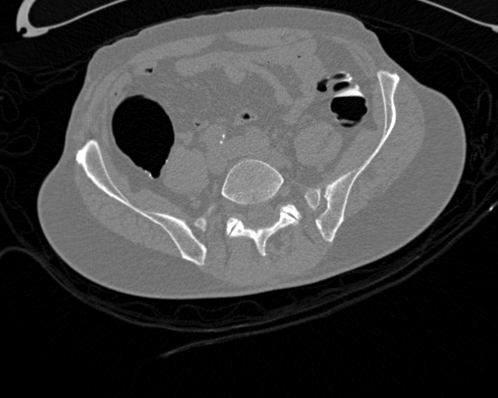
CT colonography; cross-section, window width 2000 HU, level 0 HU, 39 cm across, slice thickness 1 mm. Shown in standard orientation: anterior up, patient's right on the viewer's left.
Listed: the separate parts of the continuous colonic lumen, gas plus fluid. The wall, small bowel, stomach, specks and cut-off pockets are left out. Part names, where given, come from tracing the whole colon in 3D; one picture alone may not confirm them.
Boxes give (left top right bottom), outlines (x y x y ...) and points (x y), in pixels.
Position: prone (face down), as the fluid layers on the anterior side.
Height: about 4 cm below the iliac crests. 2 separate pieces of colon lumen.
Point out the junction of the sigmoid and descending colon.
On the patient's left, (331 87 366 120), 2.2 cm wide, about 20% fluid, tagged (870 HU), up to 9 mm deep, fluid at (340 87 363 97).
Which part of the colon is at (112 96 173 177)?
Cecum, 4.4 cm wide, filled with gas.
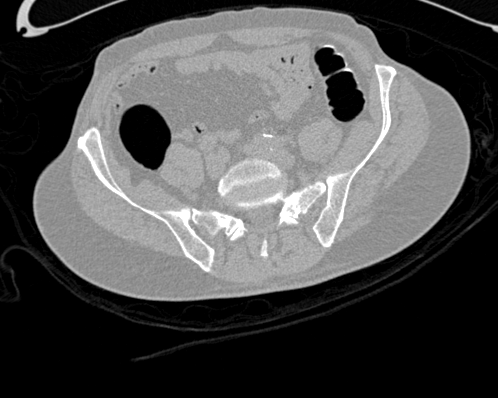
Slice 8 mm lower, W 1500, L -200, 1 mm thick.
3 separate pieces of colon lumen.
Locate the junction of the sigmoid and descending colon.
Sigmoid colon near the descending colon, on the patient's left, outline (323 48 332 49 332 54 339 56 344 64 342 67 325 75 323 75 315 59 316 53), 1.6 cm wide, gas-filled; some tagged residue lies along the wall; on the patient's left, (326 72 363 120), 2.3 cm wide, no fluid.
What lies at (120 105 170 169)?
Cecum, 3.6 cm wide, no fluid.
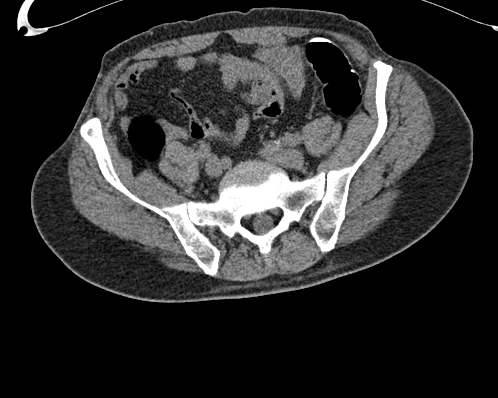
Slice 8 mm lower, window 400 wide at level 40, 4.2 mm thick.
Colon lumen: 2 pieces.
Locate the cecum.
On the patient's right, (132 122 161 154), 2.0 cm wide, gas-filled, no fluid.
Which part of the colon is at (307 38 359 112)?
Sigmoid colon near the descending colon, 2.3 cm wide, a little fluid, tagged bright, near 760 HU, up to 4 mm deep, fluid at (312 38 328 42).